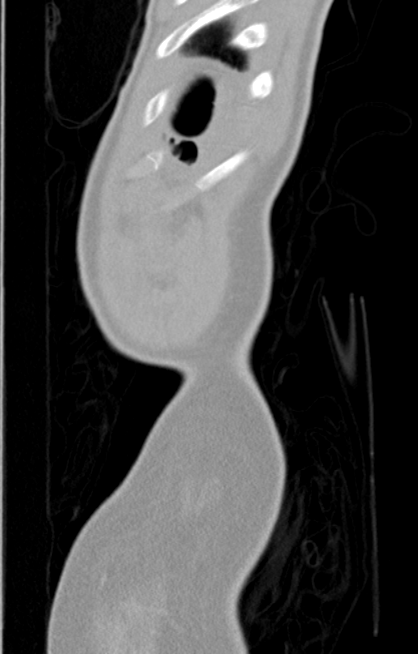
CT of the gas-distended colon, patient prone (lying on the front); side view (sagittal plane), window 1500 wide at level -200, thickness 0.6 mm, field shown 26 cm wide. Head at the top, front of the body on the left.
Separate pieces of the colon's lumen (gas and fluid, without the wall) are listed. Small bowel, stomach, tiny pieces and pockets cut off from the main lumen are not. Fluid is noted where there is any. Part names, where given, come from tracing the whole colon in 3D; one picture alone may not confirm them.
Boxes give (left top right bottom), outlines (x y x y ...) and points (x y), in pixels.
The plane lies 13 cm left of the midline. The open lumen of the colon shows in one place.
1. Colon: (173 80 213 135); 1.9 cm wide.